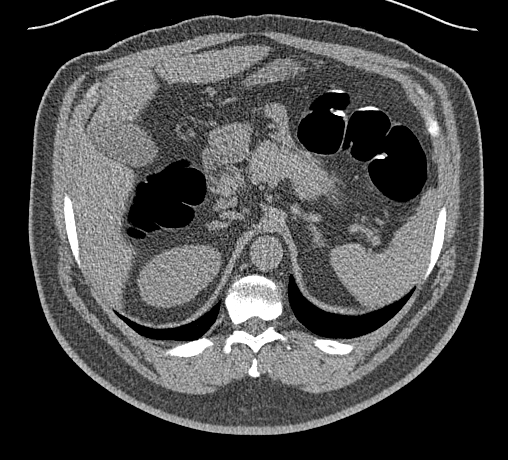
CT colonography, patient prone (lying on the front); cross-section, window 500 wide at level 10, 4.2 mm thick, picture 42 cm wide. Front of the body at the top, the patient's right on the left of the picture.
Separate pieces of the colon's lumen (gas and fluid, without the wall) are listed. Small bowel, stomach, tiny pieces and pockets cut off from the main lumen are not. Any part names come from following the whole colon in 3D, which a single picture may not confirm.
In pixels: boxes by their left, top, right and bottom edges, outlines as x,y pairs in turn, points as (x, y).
The slice lies about 17 cm above the iliac crests. 3 separate pieces of colon lumen.
1. Transverse colon running into the right colic (hepatic) flexure, on the patient's right: (l=131, t=165, r=204, b=228); 3.1 cm wide; gas-filled, no fluid.
2. Transverse colon, on the patient's left: (l=299, t=93, r=347, b=153); 3.3 cm wide; under 5% fluid, tagged (1060 HU), up to 6 mm deep, fluid at (l=334, t=111, r=342, b=117).
3. Splenic flexure running into the transverse colon, on the patient's left: outline (360,107,376,107,387,118,389,124,381,136,383,142,397,127,406,128,416,139,424,158,425,176,414,194,406,197,389,195,373,181,369,167,376,160,387,159,386,151,377,151,360,159,352,153,356,145,352,139,349,138,345,145,349,122); 3.6 cm wide; gas-filled; some tagged residue lies along the wall.